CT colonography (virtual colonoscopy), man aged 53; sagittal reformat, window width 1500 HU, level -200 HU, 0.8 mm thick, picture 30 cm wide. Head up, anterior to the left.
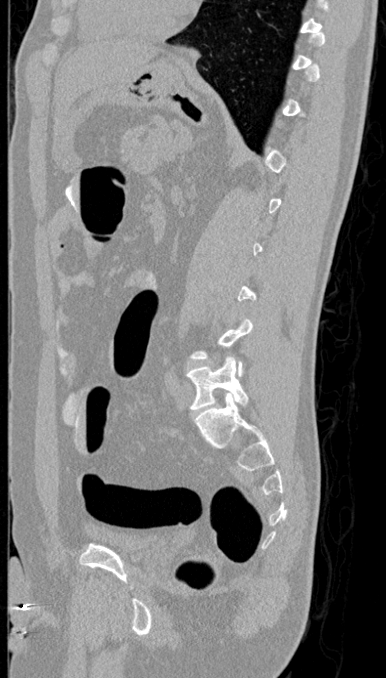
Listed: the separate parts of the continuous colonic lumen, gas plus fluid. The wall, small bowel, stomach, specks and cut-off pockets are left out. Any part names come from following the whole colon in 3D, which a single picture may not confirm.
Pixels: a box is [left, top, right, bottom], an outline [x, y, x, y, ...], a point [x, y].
Patient prone (face down): fluid settles along the front wall.
The plane lies 3 cm left of the midline. Colon lumen: 6 pieces.
1. Transverse colon: [66, 167, 124, 234]; 3.6 cm wide; fluid fills about 15%, about 180 HU, up to 12 mm deep, fluid at [66, 174, 80, 213].
2. Sigmoid colon: [72, 387, 109, 452]; 2.3 cm wide; about 35% fluid, near 120 HU, up to 13 mm deep, fluid at [72, 397, 87, 452].
3. Sigmoid colon: outline [88, 474, 97, 476, 104, 484, 140, 491, 187, 489, 199, 498, 200, 514, 188, 523, 178, 521, 148, 527, 100, 520, 87, 510, 83, 484, 78, 484, 78, 479, 82, 480]; 3.1 cm wide; a little fluid, up to 4 mm deep, fluid at [78, 478, 82, 485].
4. Sigmoid colon: outline [147, 290, 156, 295, 157, 304, 150, 322, 142, 362, 136, 372, 124, 376, 115, 369, 115, 334, 121, 316, 132, 300]; 2.6 cm wide; no fluid.
5. Rectum: [176, 562, 212, 588]; 1.9 cm wide; filled with gas.
6. Rectum: [211, 488, 261, 561]; 3.5 cm wide; gas-filled, no fluid.